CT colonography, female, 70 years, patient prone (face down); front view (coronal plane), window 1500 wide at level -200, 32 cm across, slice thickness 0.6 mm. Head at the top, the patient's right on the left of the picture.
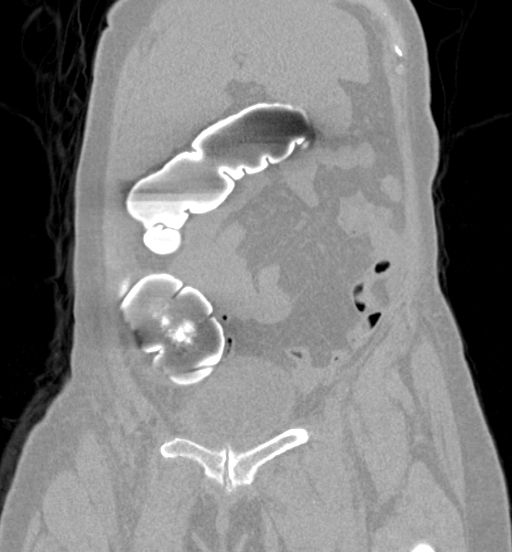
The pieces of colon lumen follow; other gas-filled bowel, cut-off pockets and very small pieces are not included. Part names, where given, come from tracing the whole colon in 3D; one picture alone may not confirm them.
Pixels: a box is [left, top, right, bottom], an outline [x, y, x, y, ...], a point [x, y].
The open lumen of the colon shows in 2 places.
1. Loop of colon, on the patient's right: [121, 274, 223, 385]; 4.5 cm wide; both gas and fluid.
2. Loop of colon, on the patient's right: outline [261, 102, 303, 109, 307, 120, 305, 139, 294, 144, 284, 158, 267, 163, 259, 171, 242, 169, 240, 176, 231, 179, 231, 189, 213, 208, 205, 212, 188, 208, 178, 228, 179, 245, 171, 253, 150, 249, 144, 241, 144, 225, 127, 208, 136, 184, 160, 172, 183, 152, 198, 155, 194, 141, 201, 133]; 3.8 cm wide; both gas and fluid.